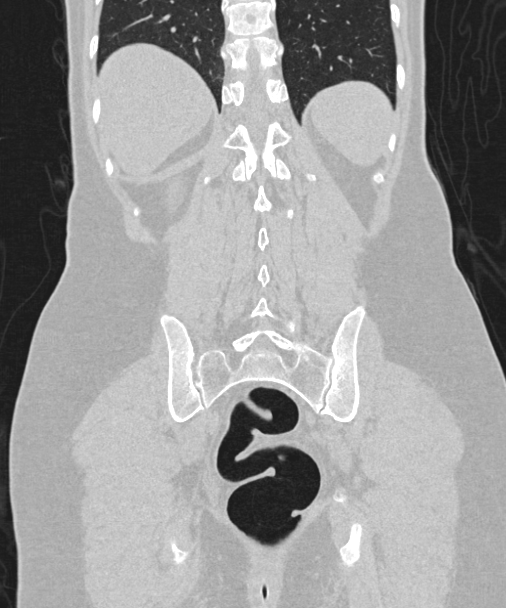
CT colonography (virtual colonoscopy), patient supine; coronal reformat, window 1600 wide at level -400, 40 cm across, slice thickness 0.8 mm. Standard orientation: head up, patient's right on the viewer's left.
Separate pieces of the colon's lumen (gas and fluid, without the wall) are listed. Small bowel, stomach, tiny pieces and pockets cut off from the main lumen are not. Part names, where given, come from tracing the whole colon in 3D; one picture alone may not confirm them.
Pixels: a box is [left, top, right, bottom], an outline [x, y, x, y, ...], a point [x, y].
Colon lumen: one piece.
Stretch from the rectum to the sigmoid colon, near the midline, at outline [257, 388, 277, 390, 287, 396, 296, 406, 297, 420, 291, 429, 277, 433, 252, 427, 251, 440, 233, 460, 243, 461, 256, 451, 292, 448, 307, 454, 319, 474, 313, 499, 304, 508, 291, 511, 290, 516, 299, 515, 299, 519, 274, 543, 263, 543, 247, 534, 231, 520, 227, 508, 236, 489, 274, 477, 275, 468, 271, 465, 237, 480, 224, 477, 218, 468, 219, 448, 239, 403, 264, 421, 273, 419, 269, 408, 251, 398, 250, 393]: 4.5 cm wide, gas-filled, no fluid.